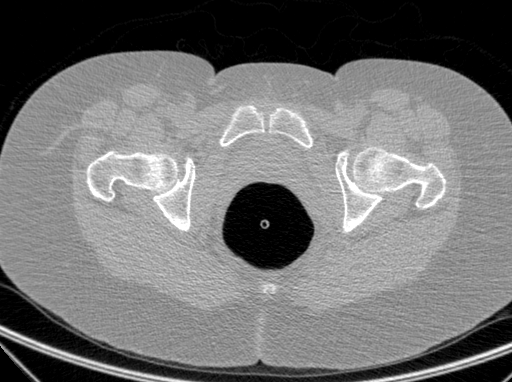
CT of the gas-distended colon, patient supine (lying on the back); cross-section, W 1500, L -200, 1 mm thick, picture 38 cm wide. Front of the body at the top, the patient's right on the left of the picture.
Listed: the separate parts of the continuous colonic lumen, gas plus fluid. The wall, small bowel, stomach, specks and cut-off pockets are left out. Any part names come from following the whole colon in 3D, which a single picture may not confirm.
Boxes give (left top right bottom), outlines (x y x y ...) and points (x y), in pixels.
Height: about 13 cm below the top of the iliac crests. The open lumen of the colon shows in one place.
1. Rectum, near the midline: (223 183 313 267); 5.8 cm wide; no fluid.